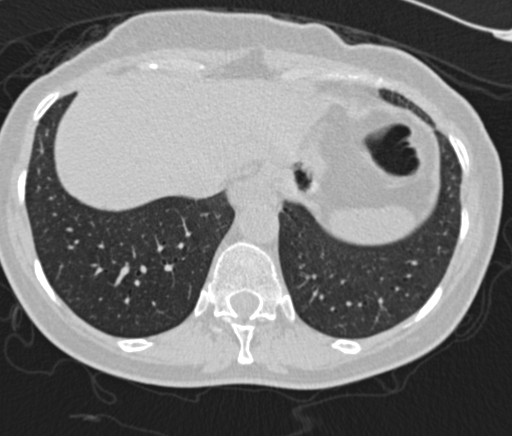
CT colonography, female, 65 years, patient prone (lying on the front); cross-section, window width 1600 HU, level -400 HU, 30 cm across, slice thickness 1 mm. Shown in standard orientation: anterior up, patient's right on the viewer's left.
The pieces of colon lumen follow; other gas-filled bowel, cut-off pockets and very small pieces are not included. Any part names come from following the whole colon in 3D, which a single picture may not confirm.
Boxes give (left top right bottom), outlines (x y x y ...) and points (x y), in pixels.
Height: about 17 cm above the top of the iliac crests. The open lumen of the colon shows in one place.
1. Left colic (splenic) flexure, on the patient's left: outline (399 125 408 129 408 134 400 141 406 142 407 144 404 146 413 150 413 156 417 161 416 166 406 174 399 174 385 169 373 156 368 143 381 140 391 128); 1.8 cm wide; gas-filled, no fluid.